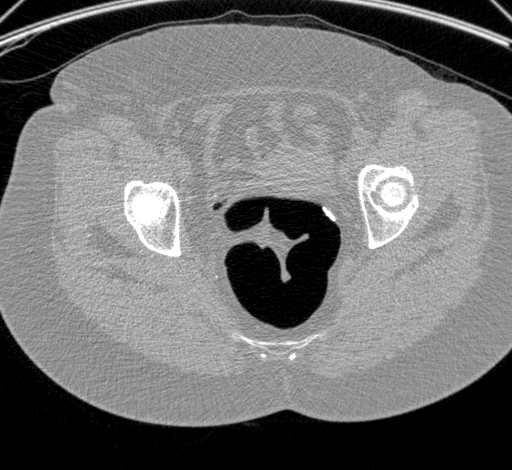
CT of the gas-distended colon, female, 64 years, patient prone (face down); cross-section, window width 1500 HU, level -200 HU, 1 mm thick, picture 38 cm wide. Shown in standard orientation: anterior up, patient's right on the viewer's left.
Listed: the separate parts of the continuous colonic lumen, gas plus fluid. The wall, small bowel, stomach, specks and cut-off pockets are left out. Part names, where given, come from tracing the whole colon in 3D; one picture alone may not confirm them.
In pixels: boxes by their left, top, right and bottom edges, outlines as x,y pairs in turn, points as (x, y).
Height: about 10 cm below the top of the iliac crests. One piece of colon lumen.
| Part | Side | Place | Width | Content |
| --- | --- | --- | --- | --- |
| stretch from the rectum to the sigmoid colon | on the patient's left | outline (254,181,259,189,278,185,294,188,303,197,292,197,292,201,319,206,322,215,339,231,336,254,325,271,323,296,310,315,293,326,279,327,254,316,240,302,229,279,228,253,233,247,248,243,273,252,279,279,285,284,292,277,286,263,289,252,310,237,303,232,291,238,275,227,266,205,259,221,246,228,231,229,225,214,235,203,257,198,248,195) | 3.6 cm | gas, with bright residue at its wall |